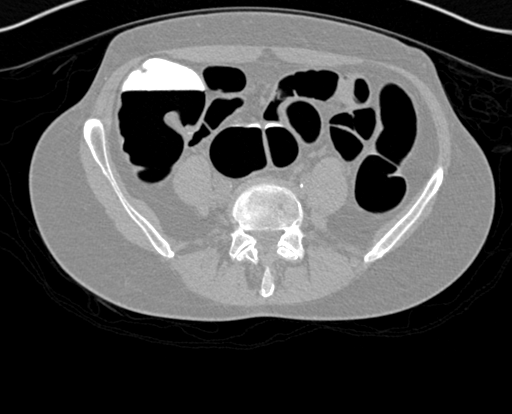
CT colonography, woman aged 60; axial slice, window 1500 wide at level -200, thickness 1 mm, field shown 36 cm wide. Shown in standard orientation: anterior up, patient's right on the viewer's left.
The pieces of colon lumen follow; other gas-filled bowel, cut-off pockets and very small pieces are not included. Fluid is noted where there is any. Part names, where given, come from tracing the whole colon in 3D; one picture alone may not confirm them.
Pixels: a box is [left, top, right, bottom], an outline [x, y, x, y, ...], a point [x, y].
The fluid lies against the front wall of the bowel, so the patient is prone.
Level: about 2 cm below the top of the iliac crests. Colon lumen: 6 pieces.
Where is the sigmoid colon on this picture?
Near the midline, [210, 124, 265, 177], 3.5 cm wide; near the midline, [266, 123, 297, 166], 1.9 cm wide, fluid fills about 5%, contrast-tagged, about 820 HU, up to 4 mm deep, fluid at [267, 123, 278, 128]; on the patient's left, [287, 102, 319, 141], 2.0 cm wide.
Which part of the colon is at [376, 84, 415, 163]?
Sigmoid-descending junction, 2.3 cm wide.
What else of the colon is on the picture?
Cecum near the ascending colon, on the patient's right, [119, 58, 204, 181], 3.7 cm wide, about 30% fluid, tagged (710 HU), up to 25 mm deep, fluid at [122, 58, 204, 92].
Sigmoid-descending junction, on the patient's left, [355, 156, 405, 211], 2.7 cm wide.